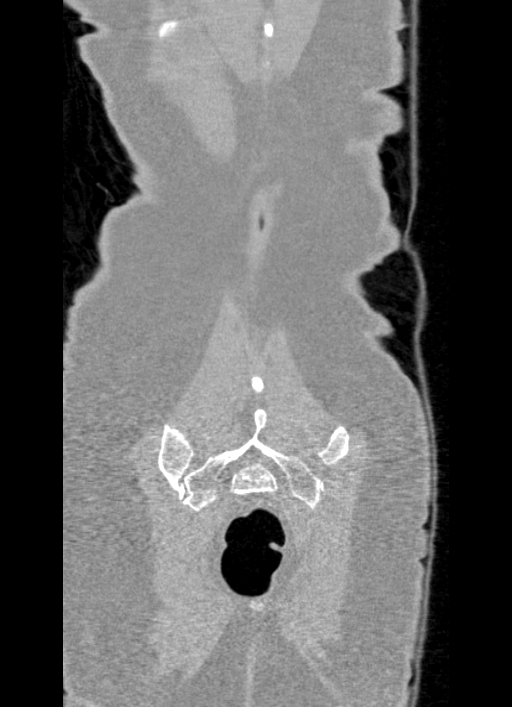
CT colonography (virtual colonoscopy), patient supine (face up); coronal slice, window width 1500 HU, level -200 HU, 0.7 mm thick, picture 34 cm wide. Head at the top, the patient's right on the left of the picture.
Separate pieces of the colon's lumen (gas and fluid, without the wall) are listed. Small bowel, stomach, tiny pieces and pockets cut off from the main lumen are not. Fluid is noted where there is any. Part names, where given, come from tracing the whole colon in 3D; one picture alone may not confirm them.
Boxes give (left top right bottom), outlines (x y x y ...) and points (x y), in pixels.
Colon lumen: one piece.
1. Rectum near the sigmoid colon, near the midline: (222 509 283 595); 3.5 cm wide.